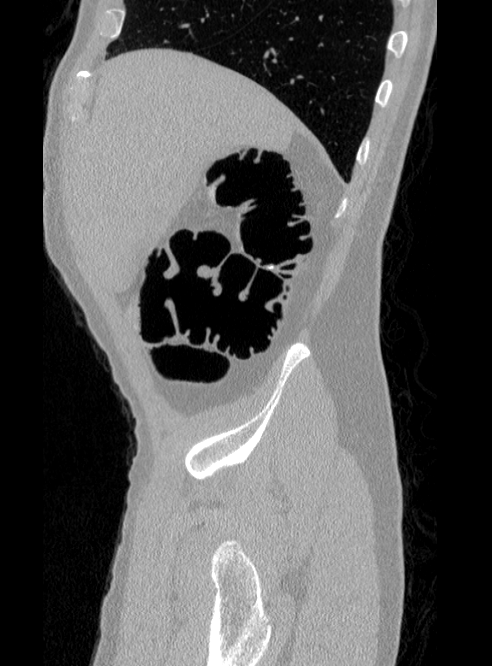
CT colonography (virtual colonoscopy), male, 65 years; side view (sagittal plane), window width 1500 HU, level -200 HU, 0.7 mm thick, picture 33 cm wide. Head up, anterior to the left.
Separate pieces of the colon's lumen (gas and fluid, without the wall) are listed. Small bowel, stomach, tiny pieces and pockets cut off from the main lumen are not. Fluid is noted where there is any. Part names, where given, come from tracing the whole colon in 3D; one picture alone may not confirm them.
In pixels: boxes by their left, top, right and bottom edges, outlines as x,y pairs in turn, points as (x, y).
Position: prone (face down), as the fluid layers on the front side.
The plane lies 11 cm right of the midline. 2 separate pieces of colon lumen.
| Part | Place | Width | Content |
| --- | --- | --- | --- |
| stretch from the ascending colon to the cecum | outline (181,230,191,232,193,241,199,232,212,231,229,243,218,264,195,270,197,277,210,278,214,296,222,293,218,279,231,254,254,265,237,293,239,301,248,299,259,269,281,279,280,292,263,305,271,313,275,303,280,305,264,349,255,352,250,345,245,358,230,353,229,345,222,351,218,333,209,340,208,325,204,340,191,342,191,330,180,331,170,296,163,306,174,334,159,341,143,339,141,329,120,317,130,301,141,304,153,252,156,258,163,249,166,255,165,279,179,274,170,240) | 3.1 cm | about 5% fluid, not tagged, about 30 HU, up to 15 mm deep, fluid at (l=120, t=300, r=141, b=330) |
| right colic (hepatic) flexure running into the ascending colon | outline (250,149,256,151,254,164,261,162,264,152,279,154,286,161,290,171,285,177,291,177,293,185,289,190,299,191,301,200,297,205,304,208,302,215,292,212,290,216,297,219,288,219,286,225,309,225,307,233,297,237,300,241,310,238,309,250,276,264,261,264,262,259,246,252,235,233,237,225,246,218,244,214,257,207,251,205,257,199,221,205,216,193,226,175,221,172,212,181,207,177,217,161,235,154,241,161) | 3.1 cm | a trace of fluid |